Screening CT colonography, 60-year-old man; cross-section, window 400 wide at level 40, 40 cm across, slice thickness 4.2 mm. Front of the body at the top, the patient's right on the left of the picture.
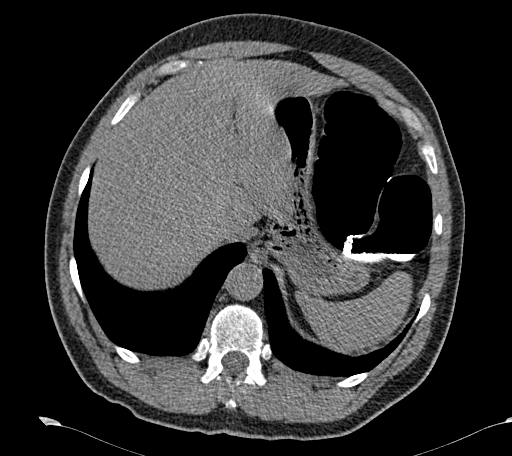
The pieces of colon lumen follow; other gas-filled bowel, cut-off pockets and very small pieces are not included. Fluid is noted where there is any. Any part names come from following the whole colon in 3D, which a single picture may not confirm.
Boxes give (left top right bottom), outlines (x y x y ...) and points (x y), in pixels.
Patient supine: fluid settles along the back wall.
Level: about 15 cm above the iliac crests. Colon lumen: 2 pieces.
| Part | Side | Place | Width | Content |
| --- | --- | --- | --- | --- |
| loop of colon | on the patient's left | (314 93 400 252) | 5.4 cm | under 5% fluid, tagged bright, near 1630 HU, up to 15 mm deep, fluid at (343 234 354 252) |
| loop of colon | on the patient's left | outline (408 176 421 180 429 191 430 231 425 244 412 257 403 260 352 255 354 241 364 243 375 239 382 224 380 203 388 184 396 178) | 3.9 cm | 10% of it is fluid, contrast-tagged, about 570 HU, up to 9 mm deep, fluid at (352 250 415 260) |